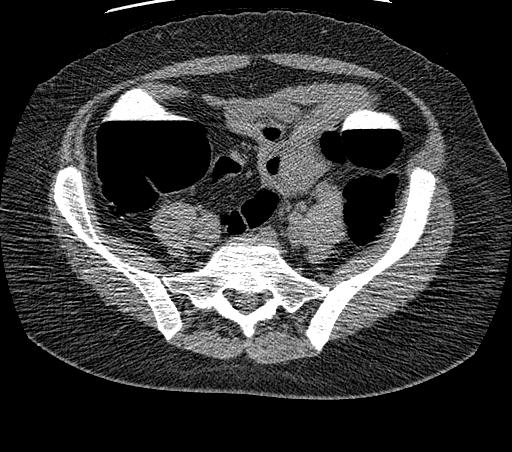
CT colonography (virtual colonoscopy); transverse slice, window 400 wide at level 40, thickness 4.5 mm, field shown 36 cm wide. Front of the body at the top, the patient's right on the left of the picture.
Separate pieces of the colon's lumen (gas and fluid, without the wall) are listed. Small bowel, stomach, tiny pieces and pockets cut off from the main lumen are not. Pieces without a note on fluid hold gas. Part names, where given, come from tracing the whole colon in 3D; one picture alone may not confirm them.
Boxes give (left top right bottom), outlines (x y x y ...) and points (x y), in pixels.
Patient prone: fluid settles along the front wall.
The slice lies about 4 cm below the top of the iliac crests. 4 separate pieces of colon lumen.
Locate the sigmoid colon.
On the patient's left, (324 134 341 156), 1.0 cm wide; on the patient's left, (343 110 399 166), 3.7 cm wide, fluid fills about 35%, contrast-tagged, about 350 HU, up to 16 mm deep, fluid at (343 110 398 132).
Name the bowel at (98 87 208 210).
Cecum near the ascending colon, 4.5 cm wide, 20% of it is fluid, tagged bright, near 330 HU, fluid at (101 87 193 125).
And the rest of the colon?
Sigmoid-descending junction, on the patient's left, (344 177 394 240), 2.6 cm wide.
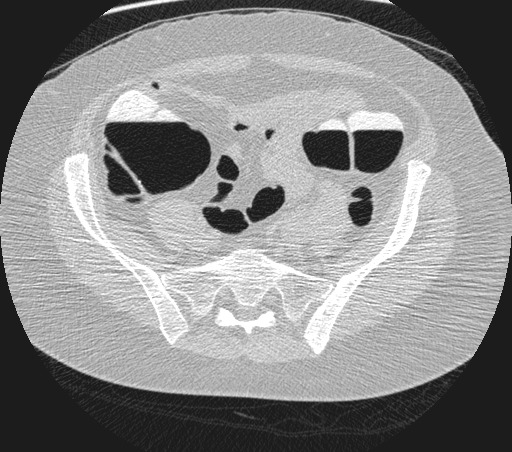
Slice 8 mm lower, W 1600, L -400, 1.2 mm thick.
Colon lumen: 4 pieces.
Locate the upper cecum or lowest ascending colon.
On the patient's right, outline (106 155 113 159 126 171 139 192 123 192 117 194 109 188 108 179 110 178 108 177 108 174 110 170 105 163 104 157), 1.6 cm wide.
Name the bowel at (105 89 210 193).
Cecum, 5.0 cm wide, 25% of it is fluid, tagged (350 HU), up to 25 mm deep, fluid at (105 89 183 124).
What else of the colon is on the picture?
Sigmoid colon, on the patient's left, (303 111 403 172), 3.4 cm wide, fluid fills about 30%, contrast-tagged, about 340 HU, up to 16 mm deep, fluid at (308 111 403 133).
Sigmoid-descending junction, on the patient's left, (349 187 371 225), 1.4 cm wide.
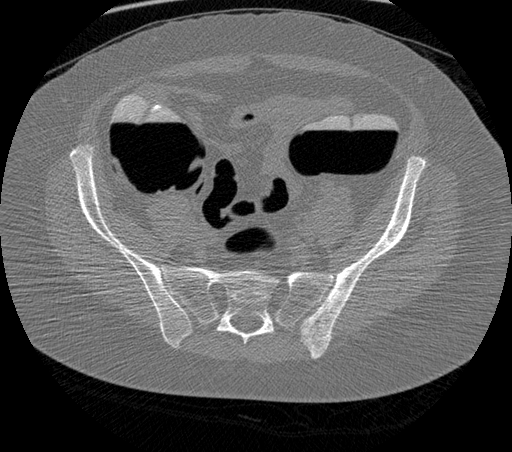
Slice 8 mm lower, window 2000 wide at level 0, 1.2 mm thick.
The open lumen of the colon shows in 3 places.
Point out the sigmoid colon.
On the patient's left, (289 114 398 174), 4.1 cm wide, fluid fills about 25%, tagged bright, near 340 HU, up to 13 mm deep, fluid at (303 114 398 132).
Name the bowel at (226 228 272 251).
Rectosigmoid region, 1.4 cm wide.
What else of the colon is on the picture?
Cecum near the ascending colon, on the patient's right, (110 92 204 192), 5.3 cm wide, about 25% fluid, tagged (330 HU), up to 25 mm deep, fluid at (110 92 185 126).